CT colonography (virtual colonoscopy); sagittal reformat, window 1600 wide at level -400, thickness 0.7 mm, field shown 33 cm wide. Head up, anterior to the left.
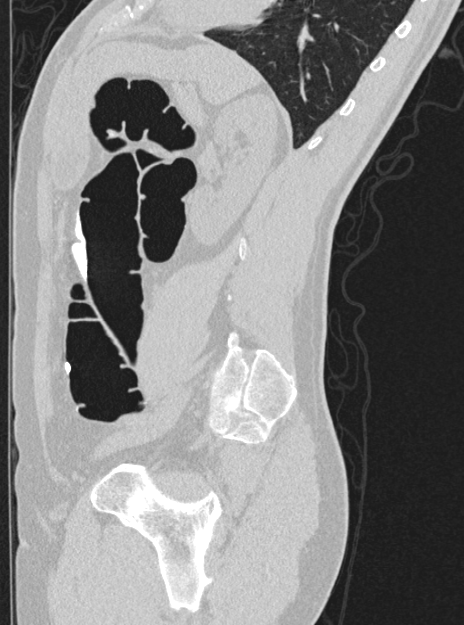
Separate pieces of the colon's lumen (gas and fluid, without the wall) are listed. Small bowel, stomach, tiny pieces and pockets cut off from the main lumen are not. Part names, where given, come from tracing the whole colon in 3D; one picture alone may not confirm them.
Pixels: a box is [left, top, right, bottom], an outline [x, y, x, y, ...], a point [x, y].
Position: prone, as the fluid layers on the front side.
The plane lies 6 cm left of the midline. Colon lumen: 7 pieces.
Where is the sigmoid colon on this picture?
Outline [121, 154, 132, 156, 138, 172, 133, 219, 141, 261, 138, 269, 128, 273, 140, 278, 142, 321, 133, 362, 94, 302, 88, 278, 83, 276, 72, 251, 79, 240, 76, 212, 83, 202, 90, 202, 82, 192], 4.2 cm wide, fluid fills about 5%, tagged (1010 HU), up to 11 mm deep, fluid at [72, 211, 87, 277]; [136, 149, 160, 169], 0.9 cm wide, no fluid; [141, 158, 196, 261], 3.1 cm wide, no fluid.
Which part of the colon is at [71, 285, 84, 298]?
Transverse colon, 0.8 cm wide, gas only.
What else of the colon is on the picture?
Transverse colon, [65, 321, 142, 421], 3.6 cm wide, under 5% fluid, contrast-tagged, about 2090 HU, up to 4 mm deep, fluid at [65, 362, 70, 371].
Transverse colon, [68, 303, 95, 318], 1.1 cm wide, gas only.
Descending colon running into the splenic flexure, outline [118, 77, 126, 81, 128, 90, 136, 80, 158, 84, 168, 99, 161, 112, 165, 114, 174, 107, 184, 122, 181, 129, 188, 125, 194, 134, 192, 144, 170, 150, 148, 138, 148, 128, 142, 130, 139, 139, 130, 139, 126, 122, 122, 120, 120, 130, 105, 130, 105, 139, 118, 138, 124, 145, 114, 150, 106, 148, 93, 131, 90, 114, 96, 107, 96, 94, 102, 85], 2.9 cm wide, filled with gas.